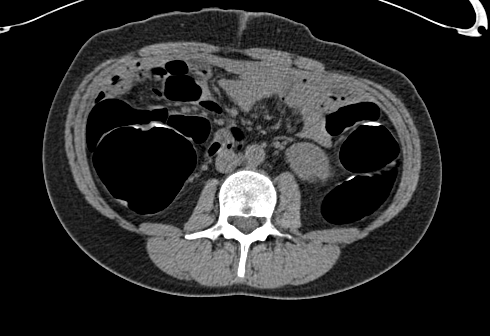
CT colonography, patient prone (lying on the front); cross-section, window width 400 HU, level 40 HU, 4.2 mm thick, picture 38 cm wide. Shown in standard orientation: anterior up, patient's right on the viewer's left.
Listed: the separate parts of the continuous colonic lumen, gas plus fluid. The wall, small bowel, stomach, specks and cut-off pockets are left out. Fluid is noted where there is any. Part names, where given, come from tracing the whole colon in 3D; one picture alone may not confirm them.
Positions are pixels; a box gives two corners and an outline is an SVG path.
The slice lies about 5 cm above the top of the iliac crests. 3 separate pieces of colon lumen.
1. Ascending colon, on the patient's right: x1=95 y1=128 x2=194 y2=212; 5.4 cm wide; gas, with bright residue at its wall.
2. Descending colon, on the patient's left: x1=324 y1=175 x2=391 y2=221; 2.9 cm wide.
3. Descending colon, on the patient's left: x1=341 y1=126 x2=397 y2=171; 3.2 cm wide; gas-filled; some tagged residue lies along the wall.